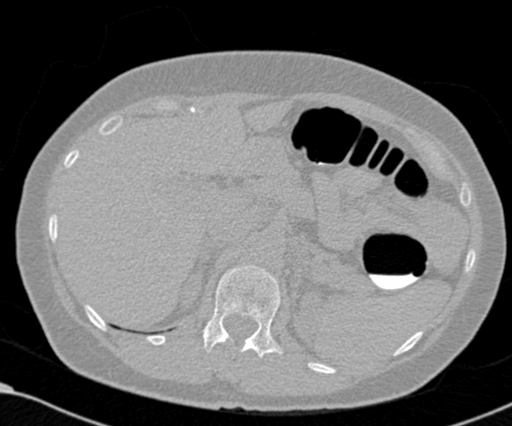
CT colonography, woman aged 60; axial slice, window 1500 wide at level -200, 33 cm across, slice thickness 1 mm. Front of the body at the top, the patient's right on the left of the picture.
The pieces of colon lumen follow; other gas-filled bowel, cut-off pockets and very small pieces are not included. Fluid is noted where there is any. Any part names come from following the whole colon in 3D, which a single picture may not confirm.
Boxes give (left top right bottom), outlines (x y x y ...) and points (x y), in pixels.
Position: supine (lying on the back), as the fluid layers on the back side.
Height: about 12 cm above the iliac crests. 6 separate pieces of colon lumen.
1. Transverse colon, on the patient's left: (292 107 360 162); 3.3 cm wide.
2. Transverse colon, on the patient's left: outline (365 128 371 129 376 134 376 139 364 161 360 164 355 165 350 162 350 159 358 143 358 140); 1.0 cm wide.
3. Descending colon, on the patient's left: (364 235 425 289); 3.4 cm wide; about 20% fluid, tagged bright, near 890 HU, up to 12 mm deep, fluid at (369 272 417 289).
4. Transverse colon, on the patient's left: (369 141 387 167); 0.5 cm wide.
5. Transverse colon near the left colic (splenic) flexure, on the patient's left: (380 149 402 174); 0.8 cm wide.
6. Transverse colon near the left colic (splenic) flexure, on the patient's left: (395 160 427 195); 1.8 cm wide.
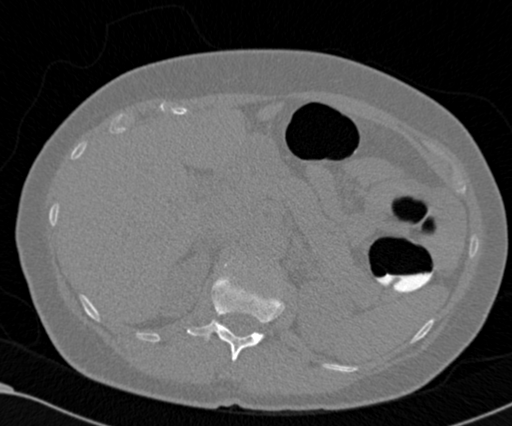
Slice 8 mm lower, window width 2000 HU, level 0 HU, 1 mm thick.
Colon lumen: 3 pieces.
1. Transverse colon, on the patient's left: (286 103 358 159); 3.5 cm wide.
2. Descending colon, on the patient's left: (369 238 431 292); 3.0 cm wide; fluid fills about 30%, contrast-tagged, about 900 HU, up to 14 mm deep, fluid at (376 271 431 292).
3. Descending colon, on the patient's left: (393 198 425 221); 1.3 cm wide.
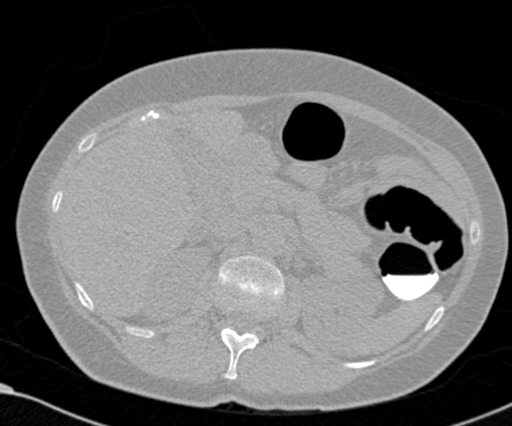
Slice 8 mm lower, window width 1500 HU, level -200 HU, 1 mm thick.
Colon lumen: 3 pieces.
1. Transverse colon, on the patient's left: (283 103 343 159); 3.5 cm wide.
2. Descending colon, on the patient's left: outline (399 186 428 198 459 229 462 253 451 265 441 269 436 261 435 253 442 246 442 239 424 243 413 236 409 225 402 231 396 231 388 220 383 222 383 228 369 221 367 202); 2.5 cm wide.
3. Descending colon, on the patient's left: (379 243 434 300); 3.1 cm wide; about 45% fluid, tagged (920 HU), up to 19 mm deep, fluid at (383 272 434 300).